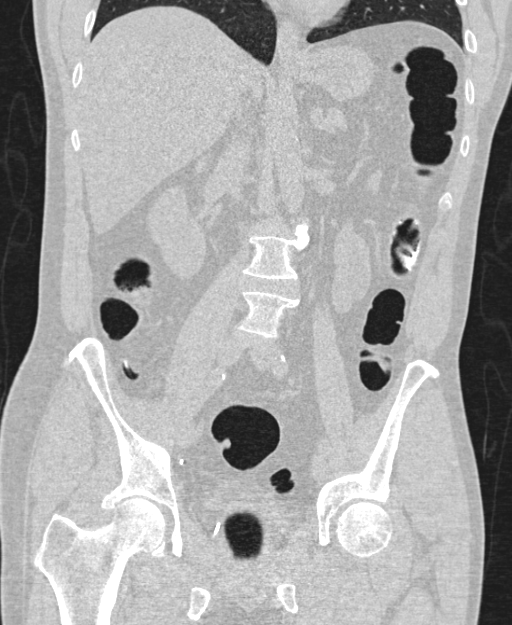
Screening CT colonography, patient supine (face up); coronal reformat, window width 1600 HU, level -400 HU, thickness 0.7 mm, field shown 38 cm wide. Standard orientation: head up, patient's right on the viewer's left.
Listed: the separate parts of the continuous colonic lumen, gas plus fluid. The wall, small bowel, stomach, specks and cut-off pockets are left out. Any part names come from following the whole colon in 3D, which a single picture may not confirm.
In pixels: boxes by their left, top, right and bottom edges, outlines as x,y pairs in turn, points as (x, y).
9 separate pieces of colon lumen.
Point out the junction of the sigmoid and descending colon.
On the patient's left, (l=360, t=362, r=388, b=389), 1.6 cm wide, gas-filled, no fluid; descending colon near the sigmoid colon, on the patient's left, (l=363, t=289, r=404, b=344), 2.3 cm wide, gas-filled, no fluid.
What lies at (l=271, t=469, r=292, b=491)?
Sigmoid colon, 1.1 cm wide, filled with gas.
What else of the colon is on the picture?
Cecum, on the patient's right, (l=101, t=298, r=137, b=338), 2.4 cm wide, gas-filled, no fluid.
Upper cecum or lowest ascending colon, on the patient's right, (l=115, t=261, r=149, b=292), 2.0 cm wide, a trace of fluid.
Sigmoid colon, near the midline, (l=212, t=406, r=278, b=469), 3.6 cm wide, filled with gas.
Rectum, near the midline, (l=226, t=515, r=260, b=556), 2.4 cm wide, gas-filled, no fluid.
Descending colon, on the patient's left, (l=392, t=219, r=419, b=272), 1.9 cm wide, both gas and fluid.
Descending colon running into the splenic flexure, on the patient's left, (l=406, t=47, r=456, b=164), 3.3 cm wide, gas-filled, no fluid.